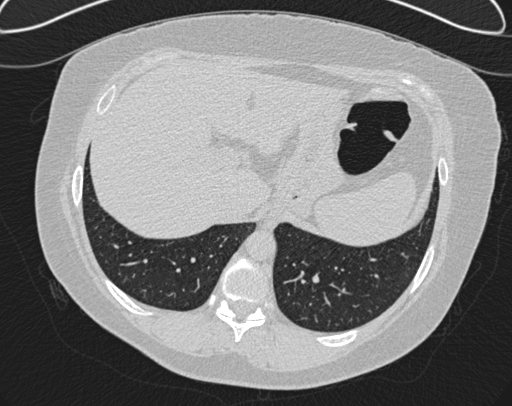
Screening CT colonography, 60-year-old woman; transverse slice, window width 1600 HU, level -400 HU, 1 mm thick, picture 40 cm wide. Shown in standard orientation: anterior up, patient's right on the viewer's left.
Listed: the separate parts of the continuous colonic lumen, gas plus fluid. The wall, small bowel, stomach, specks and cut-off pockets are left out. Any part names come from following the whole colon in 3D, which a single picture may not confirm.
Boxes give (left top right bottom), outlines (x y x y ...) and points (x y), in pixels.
Position: prone (lying on the front), as the fluid layers on the anterior side.
Level: about 19 cm above the top of the iliac crests. Colon lumen: one piece.
Left colic (splenic) flexure, on the patient's left, at outline (377 87 395 88 403 95 409 117 407 127 399 138 391 130 383 129 382 134 394 142 392 147 370 169 348 173 338 156 342 140 340 133 345 129 356 130 354 127 358 123 347 120 351 108 360 102 363 95): 3.4 cm wide, 15% of it is fluid, not tagged, about 40 HU, up to 12 mm deep, fluid at (359 87 404 102).
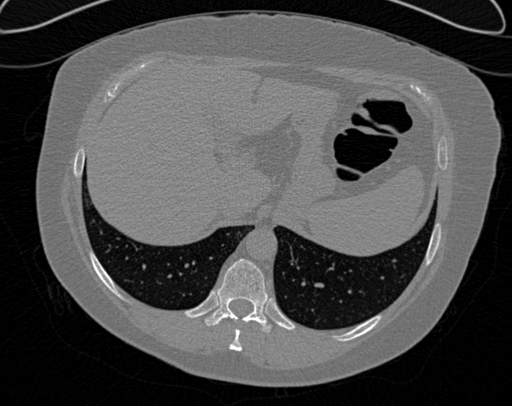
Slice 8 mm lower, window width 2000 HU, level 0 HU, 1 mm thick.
4 separate pieces of colon lumen.
Descending colon running into the left colic (splenic) flexure, on the patient's left, at (334 129 396 172): 2.8 cm wide, filled with gas. Descending colon near the left colic (splenic) flexure, on the patient's left, at (337 169 358 180): 0.7 cm wide, gas only. Left colic (splenic) flexure, on the patient's left, at (352 114 389 133): 0.7 cm wide, gas-filled, no fluid. Left colic (splenic) flexure, on the patient's left, at outline (374 89 387 89 400 96 400 101 411 120 411 125 406 130 400 132 393 125 379 123 370 116 369 111 363 105 366 100 361 97): 2.6 cm wide, 30% of it is fluid, not tagged, about 40 HU, up to 11 mm deep, fluid at (361 89 401 102).
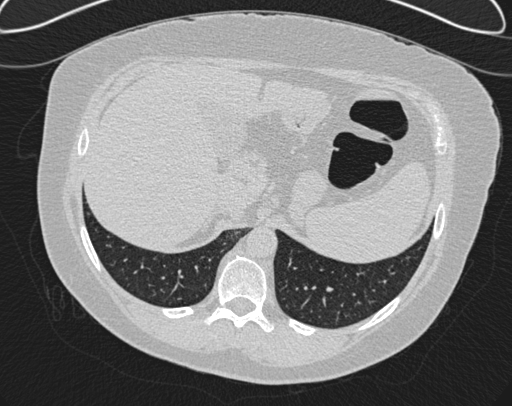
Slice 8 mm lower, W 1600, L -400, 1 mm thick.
The open lumen of the colon shows in 2 places.
Descending colon near the left colic (splenic) flexure, on the patient's left, at (329 133 391 187): 3.1 cm wide, gas-filled, no fluid. Left colic (splenic) flexure, on the patient's left, at outline (373 79 386 82 398 99 406 119 406 130 400 138 393 139 382 131 353 120 350 116 357 95): 3.4 cm wide, about 30% fluid, untagged (40 HU), up to 18 mm deep, fluid at (356 79 398 101).